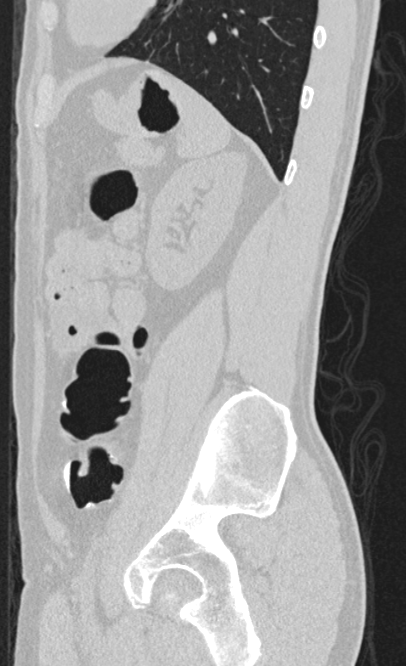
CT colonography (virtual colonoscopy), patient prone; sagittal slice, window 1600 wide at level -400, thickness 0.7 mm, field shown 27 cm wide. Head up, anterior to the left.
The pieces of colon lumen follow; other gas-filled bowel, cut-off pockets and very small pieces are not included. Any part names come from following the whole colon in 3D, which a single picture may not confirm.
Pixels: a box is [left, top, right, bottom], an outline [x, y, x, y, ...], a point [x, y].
The plane lies 6 cm left of the midline. The open lumen of the colon shows in 4 places.
1. Transverse colon: [61, 349, 130, 439]; 3.4 cm wide; gas-filled, no fluid.
2. Sigmoid colon near the descending colon: outline [94, 448, 103, 450, 108, 461, 122, 469, 122, 475, 118, 483, 113, 480, 111, 482, 112, 492, 109, 497, 97, 502, 89, 500, 83, 506, 78, 507, 72, 492, 67, 491, 64, 468, 67, 463, 77, 461, 79, 463, 77, 477, 86, 476, 90, 471, 89, 457]; 1.9 cm wide; 10% of it is fluid, tagged bright, near 560 HU, up to 5 mm deep, fluid at [64, 463, 71, 491].
3. Left colic (splenic) flexure running into the transverse colon: [90, 170, 136, 219]; 2.5 cm wide; filled with gas.
4. Transverse colon: [97, 333, 117, 344]; 0.8 cm wide; gas-filled, no fluid.